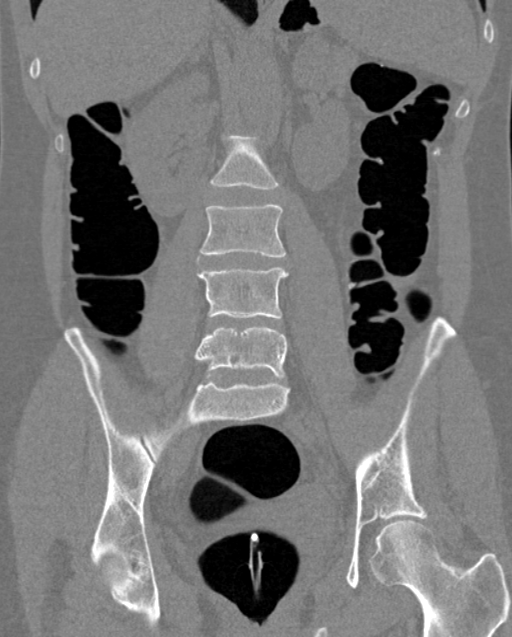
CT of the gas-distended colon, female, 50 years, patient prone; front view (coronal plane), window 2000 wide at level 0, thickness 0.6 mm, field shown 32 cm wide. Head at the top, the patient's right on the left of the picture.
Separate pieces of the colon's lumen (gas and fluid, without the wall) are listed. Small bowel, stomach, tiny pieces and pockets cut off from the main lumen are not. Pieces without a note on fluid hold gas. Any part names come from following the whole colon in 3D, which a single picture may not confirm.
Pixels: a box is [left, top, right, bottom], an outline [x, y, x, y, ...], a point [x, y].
12 separate pieces of colon lumen.
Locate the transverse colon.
On the patient's left, outline [432, 85, 444, 86, 448, 98, 433, 99, 447, 106, 442, 124, 434, 138, 419, 141, 425, 147, 426, 163, 424, 191, 420, 195, 428, 205, 424, 251, 417, 257, 419, 262, 414, 270, 404, 275, 393, 274, 386, 269, 377, 242, 384, 230, 379, 228, 373, 233, 363, 225, 364, 211, 380, 209, 382, 203, 363, 201, 359, 192, 360, 168, 364, 160, 379, 165, 384, 161, 379, 155, 372, 157, 366, 153, 361, 139, 368, 123, 376, 118, 388, 116, 397, 125, 394, 113, 405, 113, 404, 107, 413, 106, 416, 98], 3.2 cm wide.
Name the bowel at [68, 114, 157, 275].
Ascending colon near the hepatic flexure, 4.4 cm wide.
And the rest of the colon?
Ascending colon near the cecum, on the patient's right, [77, 278, 143, 335], 3.0 cm wide.
Hepatic flexure, on the patient's right, outline [101, 103, 113, 103, 117, 108, 121, 126, 120, 129, 115, 133, 105, 129, 93, 119, 87, 111, 89, 108], 1.5 cm wide.
Rectosigmoid region, near the midline, outline [206, 479, 207, 481, 209, 479, 217, 483, 221, 486, 222, 490, 227, 488, 232, 493, 235, 493, 237, 495, 235, 497, 242, 500, 240, 504, 235, 508, 224, 511, 220, 516, 210, 519, 199, 518, 199, 515, 192, 508, 191, 497, 197, 484, 202, 481, 206, 482], 2.1 cm wide.
Rectum, near the midline, outline [259, 533, 285, 540, 297, 557, 290, 585, 260, 623, 212, 588, 199, 561, 220, 540, 249, 534, 245, 564, 254, 598, 258, 600, 265, 562, 262, 551, 257, 550, 254, 571, 253, 556, 260, 541], 2.8 cm wide, gas, with bright residue at its wall.
Sigmoid colon near the rectum, across the midline, [203, 425, 299, 497], 4.1 cm wide.
Junction of the sigmoid and descending colon, on the patient's left, [349, 281, 403, 373], 2.0 cm wide.
Descending colon near the left colic (splenic) flexure, on the patient's left, [351, 64, 415, 111], 2.6 cm wide.
Descending colon, on the patient's left, [351, 261, 382, 281], 1.2 cm wide.
Descending colon, on the patient's left, [352, 234, 371, 253], 1.1 cm wide.
Sigmoid colon, on the patient's left, [408, 292, 429, 319], 1.2 cm wide.